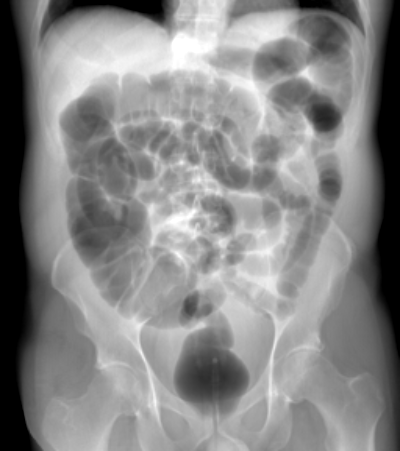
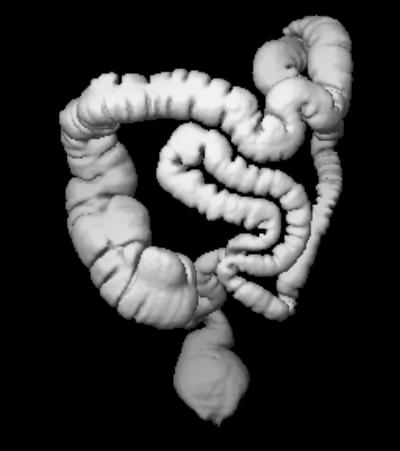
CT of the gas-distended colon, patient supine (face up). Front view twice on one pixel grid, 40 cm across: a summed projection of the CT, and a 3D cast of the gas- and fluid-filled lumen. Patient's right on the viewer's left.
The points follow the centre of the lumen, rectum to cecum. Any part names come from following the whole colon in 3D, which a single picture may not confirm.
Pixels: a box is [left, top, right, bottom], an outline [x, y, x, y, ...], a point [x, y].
Rectum: [220, 418], [223, 386], [209, 362], [209, 343].
Rectosigmoid region: [209, 343], [195, 318], [199, 302].
Sigmoid colon: [199, 302], [213, 293], [201, 270], [227, 256], [240, 244], [271, 236], [255, 209], [216, 203], [182, 184], [176, 152], [212, 143], [234, 174], [271, 183], [299, 202], [297, 241], [270, 267], [232, 261], [241, 289], [273, 308], [287, 292].
Sigmoid-descending junction: [287, 292], [300, 262], [316, 226], [323, 209].
Descending colon: [323, 209], [330, 187], [327, 169], [325, 136], [328, 120], [305, 101], [278, 84], [279, 59], [298, 56], [306, 47].
Splenic flexure: [306, 47], [321, 27], [331, 43], [331, 50].
Transverse colon: [331, 50], [335, 86], [324, 117], [304, 93], [284, 118], [268, 144], [241, 121], [209, 102], [171, 97], [132, 101], [98, 105].
Hepatic flexure: [98, 105], [81, 119], [92, 142].
Ascending colon: [92, 142], [111, 174], [96, 209], [107, 239], [115, 240].
Upper cecum or lowest ascending colon: [115, 240], [126, 273].
Cecum: [126, 273], [155, 295], [164, 297].
Length along the centre, lowest rectum to cecum: 218 cm. Lumen volume: 2,280 mL gas, 100 mL fluid. The largest share of the fluid, 50 mL, is in the ascending colon. The lumen is widest in the cecum (5.3 cm). Above the top of the iliac crests, the splenic flexure rises 18 cm and the hepatic flexure 9 cm. The sigmoid colon loops up to 7 cm above the top of the iliac crests.